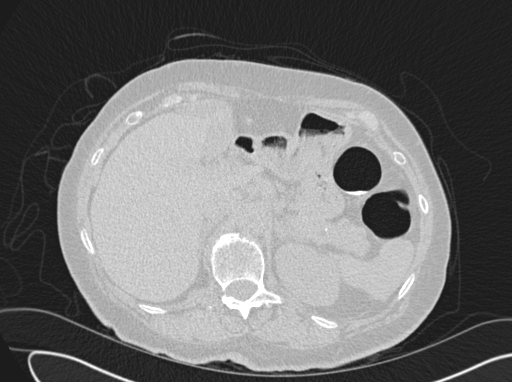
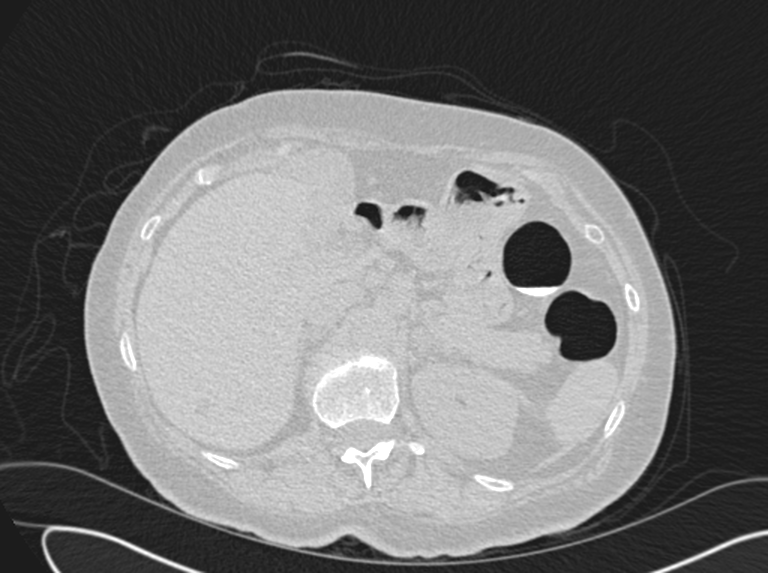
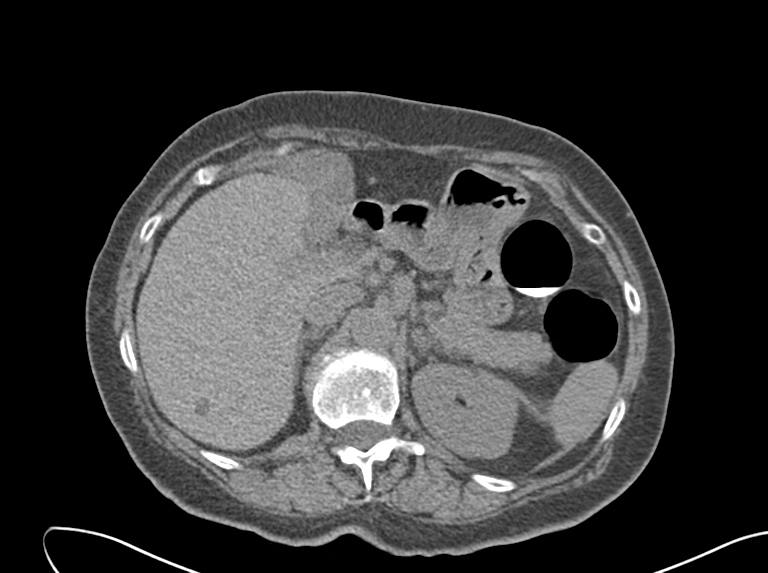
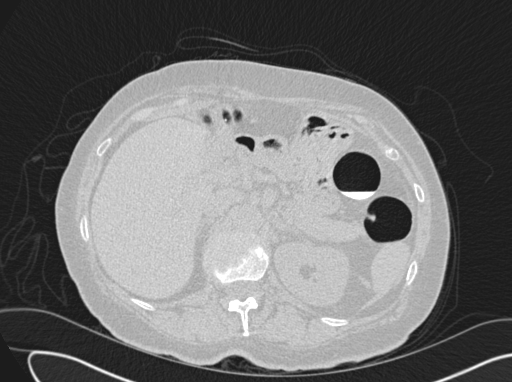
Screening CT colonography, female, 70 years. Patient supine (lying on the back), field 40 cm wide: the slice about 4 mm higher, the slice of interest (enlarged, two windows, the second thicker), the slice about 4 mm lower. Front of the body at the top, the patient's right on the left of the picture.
Height: about 11 cm above the iliac crests.
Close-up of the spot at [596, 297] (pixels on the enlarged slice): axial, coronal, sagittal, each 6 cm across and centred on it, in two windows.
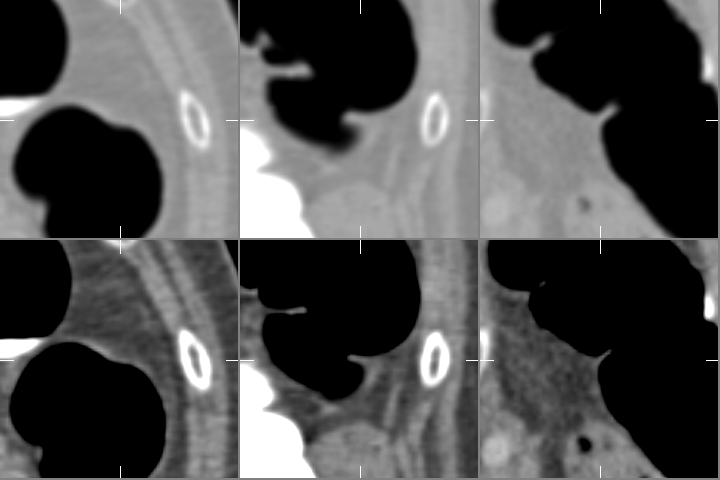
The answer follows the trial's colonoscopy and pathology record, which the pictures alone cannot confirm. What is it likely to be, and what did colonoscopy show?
Likely a fold or residue; no polyp is recorded here or elsewhere in this colon.